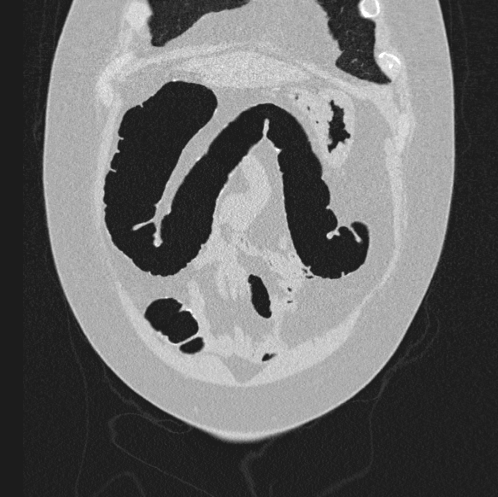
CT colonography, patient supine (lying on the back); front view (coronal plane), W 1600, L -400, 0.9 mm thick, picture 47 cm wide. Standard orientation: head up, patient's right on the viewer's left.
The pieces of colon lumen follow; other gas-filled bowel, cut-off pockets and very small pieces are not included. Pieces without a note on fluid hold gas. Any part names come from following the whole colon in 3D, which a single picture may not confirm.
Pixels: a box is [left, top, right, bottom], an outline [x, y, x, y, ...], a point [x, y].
Colon lumen: 3 pieces.
1. Loop of colon, across the midline: outline [177, 81, 203, 85, 216, 105, 181, 149, 152, 217, 131, 230, 152, 223, 152, 244, 159, 247, 162, 220, 185, 177, 230, 122, 270, 103, 294, 118, 319, 162, 329, 195, 325, 208, 336, 219, 326, 238, 339, 237, 343, 226, 360, 243, 352, 224, 365, 226, 366, 253, 357, 268, 322, 277, 297, 253, 278, 160, 282, 149, 267, 136, 268, 118, 261, 137, 227, 173, 210, 232, 183, 267, 153, 274, 115, 244, 105, 220, 104, 187, 107, 174, 117, 171, 111, 162, 124, 139, 118, 132, 123, 117]; 5.7 cm wide; gas-filled; some tagged residue lies along the wall.
2. Loop of colon, on the patient's right: outline [169, 298, 181, 305, 178, 309, 179, 313, 183, 311, 188, 312, 197, 325, 195, 333, 177, 342, 171, 341, 168, 335, 163, 334, 160, 329, 156, 329, 145, 317, 147, 308, 154, 301]; 2.8 cm wide; gas-filled; some tagged residue lies along the wall.
3. Loop of colon, on the patient's right: outline [198, 337, 201, 338, 202, 345, 196, 351, 189, 353, 184, 352, 180, 348, 182, 345]; 1.1 cm wide.